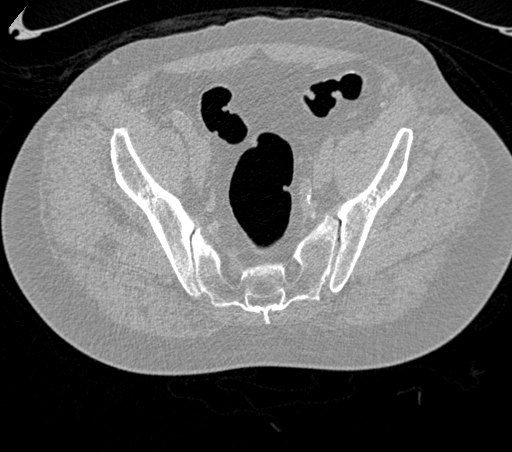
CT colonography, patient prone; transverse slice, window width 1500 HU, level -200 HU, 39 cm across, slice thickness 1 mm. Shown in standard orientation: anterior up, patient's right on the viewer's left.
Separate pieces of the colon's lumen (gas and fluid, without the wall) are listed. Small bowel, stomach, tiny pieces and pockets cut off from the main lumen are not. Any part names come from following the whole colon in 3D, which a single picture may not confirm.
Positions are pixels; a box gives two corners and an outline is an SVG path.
Height: about 9 cm below the iliac crests. 3 separate pieces of colon lumen.
Loop of colon, on the patient's right, at outline M219 87L226 89L230 93L229 100L220 109L223 112L228 111L229 114L238 116L246 128L245 135L238 142L227 141L219 135L216 129L211 131L203 119L201 110L203 95Z: 1.9 cm wide, filled with gas. Loop of colon, near the midline, at x1=229 y1=133 x2=292 y2=246: 4.2 cm wide, filled with gas. Loop of colon, on the patient's left, at outline M348 74H354L360 78L361 83L358 95L355 98H347L343 96V93L339 89L332 90L329 94L334 99L333 106L328 109L325 115H316L305 100V96L311 101L316 97L311 86L329 80L339 82Z: 1.6 cm wide, no fluid.